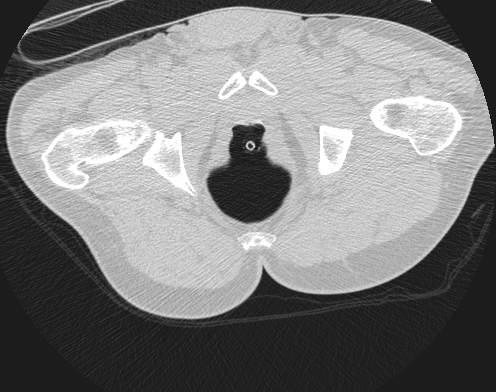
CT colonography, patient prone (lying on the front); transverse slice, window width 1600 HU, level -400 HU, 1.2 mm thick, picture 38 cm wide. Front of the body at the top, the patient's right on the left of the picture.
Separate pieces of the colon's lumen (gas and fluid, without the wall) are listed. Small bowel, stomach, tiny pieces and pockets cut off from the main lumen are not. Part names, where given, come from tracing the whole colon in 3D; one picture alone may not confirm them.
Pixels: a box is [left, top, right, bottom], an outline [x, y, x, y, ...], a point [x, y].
Level: about 15 cm below the top of the iliac crests. The open lumen of the colon shows in one place.
1. Rectum, near the midline: outline [239, 125, 262, 126, 258, 138, 261, 143, 256, 151, 263, 147, 264, 157, 271, 166, 280, 167, 289, 178, 288, 190, 280, 204, 261, 220, 243, 221, 225, 213, 209, 190, 211, 174, 230, 166, 233, 128]; 4.7 cm wide; gas only.